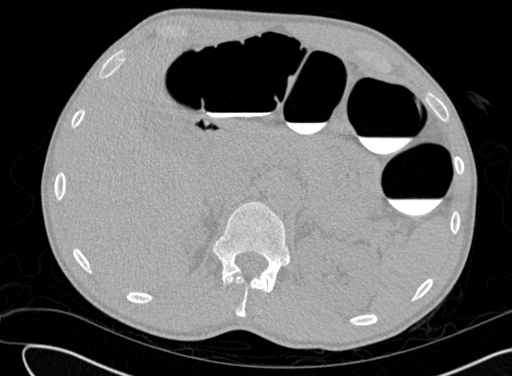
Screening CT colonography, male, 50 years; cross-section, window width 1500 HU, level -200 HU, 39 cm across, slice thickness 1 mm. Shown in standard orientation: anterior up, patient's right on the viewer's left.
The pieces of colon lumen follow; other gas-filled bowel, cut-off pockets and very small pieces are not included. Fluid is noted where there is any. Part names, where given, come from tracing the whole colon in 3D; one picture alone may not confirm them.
Positions are pixels; a box gives two corners and an outline is an SVG path.
Position: supine, as the fluid layers on the back side.
Level: about 15 cm above the iliac crests. Colon lumen: 4 pieces.
Transverse colon near the hepatic flexure, across the midline, at x1=166 y1=32 x2=305 y2=117: 5.5 cm wide, a little fluid, tagged (790 HU), up to 5 mm deep, fluid at x1=207 y1=111 x2=261 y2=117. Transverse colon, on the patient's left, at x1=284 y1=51 x2=345 y2=133: 3.6 cm wide, 10% of it is fluid, tagged bright, near 860 HU, up to 10 mm deep, fluid at x1=287 y1=121 x2=325 y2=133. Transverse colon, on the patient's left, at x1=348 y1=78 x2=426 y2=154: 4.9 cm wide, 15% of it is fluid, tagged (800 HU), up to 15 mm deep, fluid at x1=359 y1=135 x2=411 y2=154. Descending colon near the splenic flexure, on the patient's left, at x1=382 y1=144 x2=452 y2=215: 4.7 cm wide, fluid fills about 20%, tagged bright, near 760 HU, up to 14 mm deep, fluid at x1=389 y1=197 x2=440 y2=215.
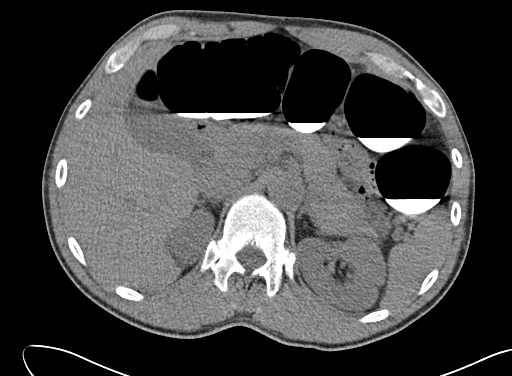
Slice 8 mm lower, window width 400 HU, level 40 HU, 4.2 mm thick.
5 separate pieces of colon lumen.
Hepatic flexure, on the patient's right, at x1=141 y1=74 x2=155 y2=96: 1.1 cm wide. Transverse colon running into the hepatic flexure, near the midline, at x1=159 y1=34 x2=297 y2=118: 5.5 cm wide, fluid fills about 5%, contrast-tagged, about 820 HU, up to 5 mm deep, fluid at x1=178 y1=112 x2=266 y2=118. Transverse colon, on the patient's left, at x1=284 y1=50 x2=348 y2=131: 4.0 cm wide, about 5% fluid, tagged (860 HU), up to 8 mm deep, fluid at x1=289 y1=121 x2=324 y2=131. Transverse colon, on the patient's left, at x1=346 y1=75 x2=424 y2=151: 4.8 cm wide, 15% of it is fluid, tagged (790 HU), up to 12 mm deep, fluid at x1=359 y1=136 x2=410 y2=151. Descending colon near the splenic flexure, on the patient's left, at x1=377 y1=148 x2=449 y2=212: 4.9 cm wide, fluid fills about 15%, tagged (760 HU), up to 12 mm deep, fluid at x1=386 y1=197 x2=439 y2=212.
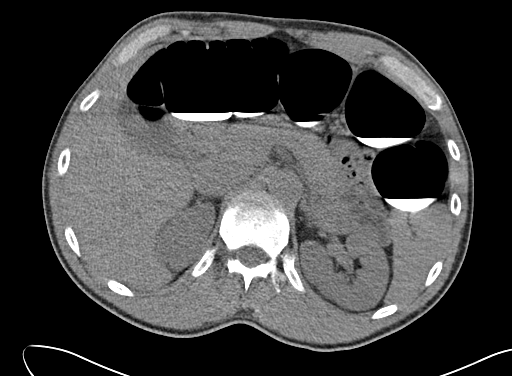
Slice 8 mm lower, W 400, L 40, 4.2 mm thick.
The open lumen of the colon shows in 5 places.
Transverse colon running into the hepatic flexure, on the patient's right, at x1=128 y1=39 x2=283 y2=120: 5.3 cm wide, fluid fills about 5%, tagged (840 HU), up to 8 mm deep, fluid at x1=172 y1=111 x2=261 y2=120. Transverse colon, on the patient's left, at x1=281 y1=50 x2=350 y2=125: 4.7 cm wide, a little fluid, contrast-tagged, about 690 HU, up to 5 mm deep, fluid at x1=299 y1=120 x2=315 y2=125. Transverse colon, on the patient's left, at x1=347 y1=75 x2=423 y2=146: 4.8 cm wide, 10% of it is fluid, tagged bright, near 820 HU, up to 8 mm deep, fluid at x1=358 y1=136 x2=406 y2=146. Descending colon near the splenic flexure, on the patient's left, at x1=373 y1=146 x2=440 y2=209: 3.7 cm wide, 15% of it is fluid, tagged (750 HU), up to 11 mm deep, fluid at x1=385 y1=196 x2=434 y2=209. Descending colon, on the patient's left, at outline M422 143L436 148L441 153L445 163V170L430 159L421 150L419 145Z: 0.9 cm wide.